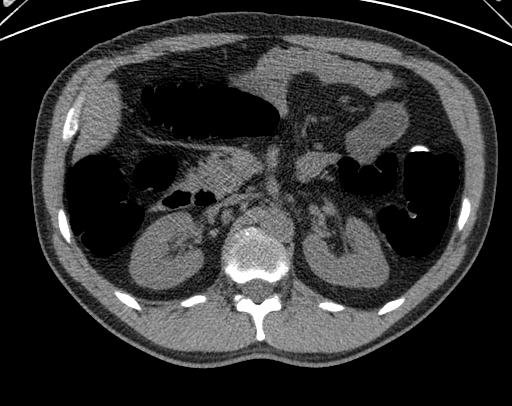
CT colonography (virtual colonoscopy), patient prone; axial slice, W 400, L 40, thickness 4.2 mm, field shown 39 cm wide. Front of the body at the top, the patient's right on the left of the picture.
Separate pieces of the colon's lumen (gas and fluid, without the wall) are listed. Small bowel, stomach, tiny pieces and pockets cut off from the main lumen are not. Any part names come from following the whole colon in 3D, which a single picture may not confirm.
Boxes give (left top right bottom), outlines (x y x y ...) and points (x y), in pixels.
The slice lies about 15 cm above the iliac crests. 4 separate pieces of colon lumen.
Hepatic flexure running into the ascending colon, on the patient's right, at outline (92 158 113 162 110 169 120 175 113 182 125 186 124 195 117 203 125 207 129 202 135 204 130 214 133 221 140 213 140 220 129 237 117 242 113 251 103 255 83 241 92 222 75 232 68 196 73 173 82 173 79 166): 3.7 cm wide, filled with gas. Transverse colon, on the patient's right, at (151 85 277 137): 3.1 cm wide, gas-filled, no fluid. Descending colon, on the patient's left, at (381 208 393 228): 0.7 cm wide, no fluid. Descending colon, on the patient's left, at outline (418 146 425 148 432 158 449 156 455 162 456 186 446 204 445 225 432 248 418 254 410 247 404 254 390 241 389 230 400 212 409 220 419 215 417 210 410 208 413 199 405 193 406 160): 3.7 cm wide, under 5% fluid, tagged (480 HU), up to 6 mm deep, fluid at (412 146 427 153).